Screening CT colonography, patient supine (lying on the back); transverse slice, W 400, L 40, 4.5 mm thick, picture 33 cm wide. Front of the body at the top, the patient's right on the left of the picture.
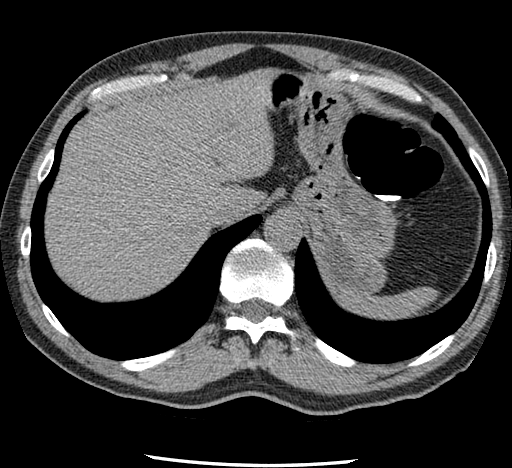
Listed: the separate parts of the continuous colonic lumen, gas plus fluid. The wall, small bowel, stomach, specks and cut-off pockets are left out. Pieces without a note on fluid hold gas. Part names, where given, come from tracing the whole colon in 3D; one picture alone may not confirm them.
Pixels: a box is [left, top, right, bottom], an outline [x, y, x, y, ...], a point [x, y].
The slice lies about 17 cm above the top of the iliac crests. Colon lumen: one piece.
1. Splenic flexure, on the patient's left: [345, 118, 440, 199]; 3.3 cm wide; under 5% fluid, tagged bright, near 1070 HU, up to 4 mm deep, fluid at [376, 193, 399, 199].